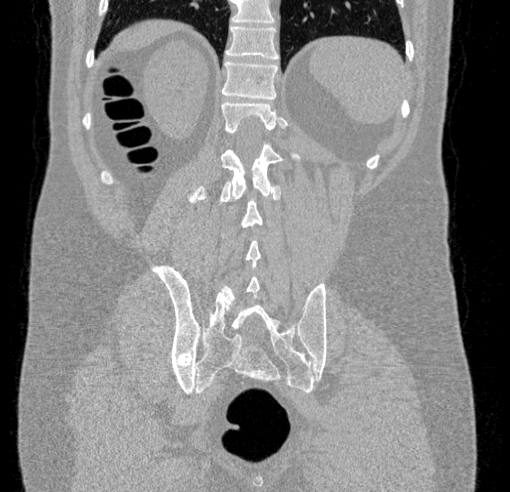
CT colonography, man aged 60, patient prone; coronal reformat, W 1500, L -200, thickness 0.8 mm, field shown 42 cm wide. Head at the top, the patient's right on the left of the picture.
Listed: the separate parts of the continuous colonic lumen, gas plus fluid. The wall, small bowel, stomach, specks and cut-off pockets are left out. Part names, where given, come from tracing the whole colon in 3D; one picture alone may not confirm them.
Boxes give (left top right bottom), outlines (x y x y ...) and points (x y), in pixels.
6 separate pieces of colon lumen.
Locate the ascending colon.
Right colic (hepatic) flexure running into the ascending colon, on the patient's right, (104 76 132 96), 1.6 cm wide, filled with gas; on the patient's right, (106 99 143 119), 1.6 cm wide, filled with gas; on the patient's right, (114 122 137 129), 0.5 cm wide, filled with gas; on the patient's right, (117 127 150 146), 1.4 cm wide, gas only; on the patient's right, (128 147 156 162), 1.3 cm wide, gas only.
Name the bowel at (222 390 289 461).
Rectum, 4.0 cm wide, gas-filled, no fluid.